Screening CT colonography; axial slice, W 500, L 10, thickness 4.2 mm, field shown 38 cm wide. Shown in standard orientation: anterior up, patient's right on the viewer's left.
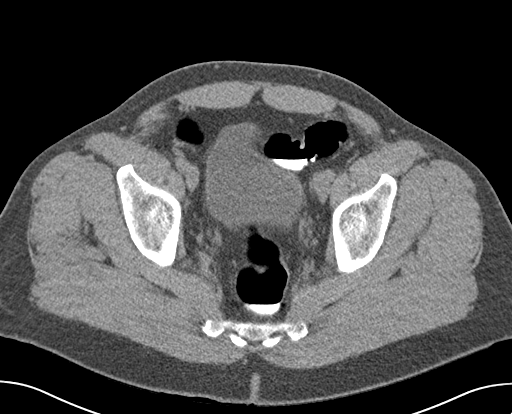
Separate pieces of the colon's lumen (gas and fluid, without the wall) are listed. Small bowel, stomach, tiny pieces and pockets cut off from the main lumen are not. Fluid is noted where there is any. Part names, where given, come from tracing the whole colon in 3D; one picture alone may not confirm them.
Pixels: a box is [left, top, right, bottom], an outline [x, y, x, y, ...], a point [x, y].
Patient supine (lying on the back): fluid settles along the back wall.
Level: about 11 cm below the iliac crests. 3 separate pieces of colon lumen.
1. Rectum, near the midline: [238, 266, 286, 313]; 2.5 cm wide; 20% of it is fluid, contrast-tagged, about 770 HU, up to 10 mm deep, fluid at [246, 301, 278, 313].
2. Rectum near the sigmoid colon, near the midline: [256, 244, 274, 260]; 1.0 cm wide.
3. Sigmoid colon, on the patient's left: outline [329, 122, 338, 124, 343, 130, 342, 138, 339, 137, 336, 140, 337, 145, 330, 152, 320, 155, 315, 151, 312, 155, 313, 159, 308, 160, 299, 168, 282, 165, 273, 159, 268, 148, 275, 138, 285, 136, 291, 144, 298, 142, 297, 148, 299, 150, 304, 150, 307, 131, 319, 124]; 2.1 cm wide; fluid fills about 15%, contrast-tagged, about 960 HU, up to 10 mm deep, fluid at [273, 156, 313, 168].